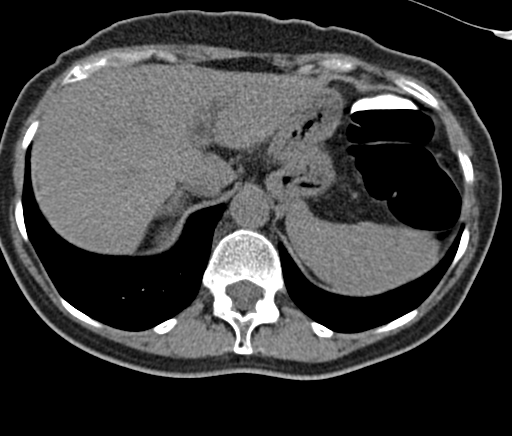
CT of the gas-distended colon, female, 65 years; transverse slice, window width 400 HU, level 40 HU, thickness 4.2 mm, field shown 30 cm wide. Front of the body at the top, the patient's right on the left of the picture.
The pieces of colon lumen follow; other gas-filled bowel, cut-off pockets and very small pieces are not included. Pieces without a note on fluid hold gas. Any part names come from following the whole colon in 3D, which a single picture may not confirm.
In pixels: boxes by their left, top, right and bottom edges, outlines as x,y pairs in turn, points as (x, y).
Patient prone (face down): fluid settles along the anterior wall.
The slice lies about 15 cm above the iliac crests. Colon lumen: 2 pieces.
Transverse colon near the splenic flexure, on the patient's left, at (l=350, t=96, r=431, b=141): 2.4 cm wide, 25% of it is fluid, tagged bright, near 780 HU, up to 11 mm deep, fluid at (l=352, t=96, r=416, b=113). Splenic flexure, on the patient's left, at outline (382,146,420,148,430,155,433,166,446,176,457,193,458,211,452,223,436,228,413,225,391,207,400,194,398,187,385,197,371,193,354,149): 3.3 cm wide.